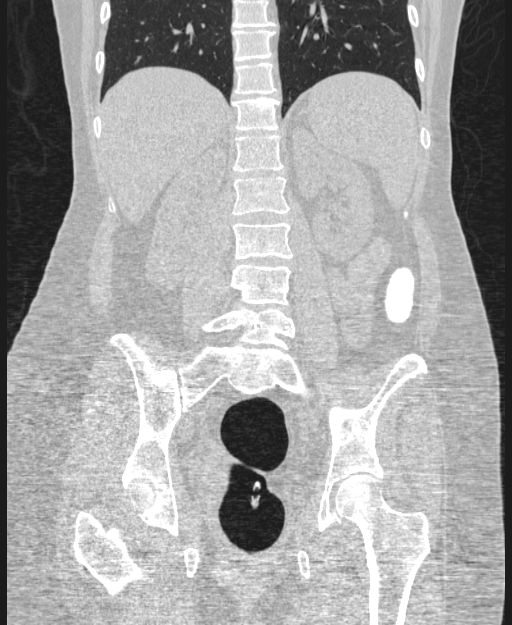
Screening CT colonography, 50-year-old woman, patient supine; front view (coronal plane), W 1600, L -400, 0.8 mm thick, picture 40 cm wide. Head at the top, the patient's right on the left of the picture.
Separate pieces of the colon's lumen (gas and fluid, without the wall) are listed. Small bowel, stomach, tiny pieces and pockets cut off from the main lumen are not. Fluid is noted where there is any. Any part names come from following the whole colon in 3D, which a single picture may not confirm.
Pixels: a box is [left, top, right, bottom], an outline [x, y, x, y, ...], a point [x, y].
3 separate pieces of colon lumen.
| Part | Side | Place | Width | Content |
| --- | --- | --- | --- | --- |
| rectum | near the midline | [219, 465, 283, 551] | 4.7 cm | gas |
| rectosigmoid region | near the midline | [221, 398, 287, 470] | 4.8 cm | gas |
| descending colon | on the patient's left | [386, 268, 413, 322] | 2.1 cm | filled with fluid, tagged bright, near 790 HU |